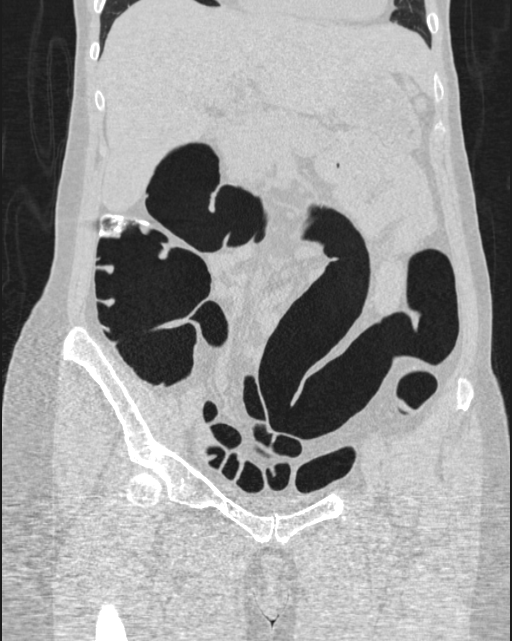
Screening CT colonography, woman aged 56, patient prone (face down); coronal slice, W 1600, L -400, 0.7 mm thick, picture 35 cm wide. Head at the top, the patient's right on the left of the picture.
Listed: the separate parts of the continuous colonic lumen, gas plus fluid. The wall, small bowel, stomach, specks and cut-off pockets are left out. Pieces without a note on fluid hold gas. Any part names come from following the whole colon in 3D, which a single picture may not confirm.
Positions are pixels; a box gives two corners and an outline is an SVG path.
Colon lumen: 5 pieces.
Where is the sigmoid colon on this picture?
On the patient's left, outline M345 447H350L354 457L350 468L344 475L332 479L322 487L309 491H300L297 488V472L302 465Z, 1.9 cm wide.
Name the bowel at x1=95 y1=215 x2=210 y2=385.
Stretch from the ascending colon to the cecum, 4.5 cm wide, fluid fills about 5%, tagged bright, near 260 HU, fluid at x1=100 y1=215 x2=147 y2=233.
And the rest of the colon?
Transverse colon running into the right colic (hepatic) flexure, on the patient's right, outline M188 144L206 145L217 157L218 183L209 194L207 209L214 213L216 197L225 185L248 192L261 205L264 226L260 240L255 241V232L239 245H228L229 230L219 248L200 250L149 213L147 188L157 166L170 153Z, 4.1 cm wide.
Transverse colon, on the patient's left, outline M316 208L338 212L361 237L368 259L367 288L359 314L337 343L306 369L289 401L290 407L311 375L388 316L403 313L412 330L418 331L422 314L409 305L408 272L412 257L424 250L438 251L450 264L457 334L451 350L435 364L410 354H395L377 390L360 410L333 430L302 438L272 428L259 383V369L267 342L280 320L330 262L339 259L324 252L323 242L305 237L315 219L312 210Z, 3.9 cm wide.
Junction of the sigmoid and descending colon, on the patient's left, x1=397 y1=372 x2=436 y2=407, 2.0 cm wide.